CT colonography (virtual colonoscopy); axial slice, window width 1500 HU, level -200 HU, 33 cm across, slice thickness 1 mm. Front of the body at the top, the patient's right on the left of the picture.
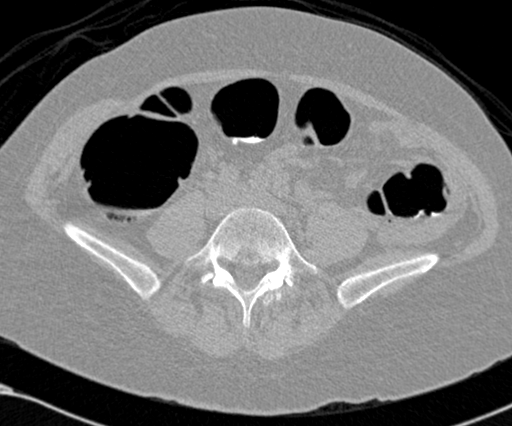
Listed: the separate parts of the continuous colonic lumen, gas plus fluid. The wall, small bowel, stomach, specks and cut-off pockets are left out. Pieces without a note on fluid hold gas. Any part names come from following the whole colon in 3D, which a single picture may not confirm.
Pixels: a box is [left, top, right, bottom], an outline [x, y, x, y, ...], a point [x, y].
The fluid lies against the back wall of the bowel, so the patient is supine (lying on the back).
Level: about 1 cm below the top of the iliac crests. The open lumen of the colon shows in 7 places.
1. Stretch from the ascending colon to the cecum, on the patient's right: [81, 115, 197, 223]; 5.8 cm wide; a trace of fluid.
2. Cecum, on the patient's right: [141, 95, 174, 116]; 0.9 cm wide.
3. Cecum, on the patient's right: [161, 88, 190, 112]; 1.2 cm wide.
4. Transverse colon, near the midline: [212, 79, 278, 142]; 3.7 cm wide; about 5% fluid, tagged bright, near 610 HU, up to 6 mm deep, fluid at [230, 134, 263, 142].
5. Transverse colon, on the patient's left: [296, 88, 349, 144]; 2.2 cm wide.
6. Descending colon, on the patient's left: [368, 192, 384, 213]; 0.9 cm wide.
7. Junction of the sigmoid and descending colon, on the patient's left: [383, 164, 445, 216]; 2.3 cm wide; gas-filled; some tagged residue lies along the wall.